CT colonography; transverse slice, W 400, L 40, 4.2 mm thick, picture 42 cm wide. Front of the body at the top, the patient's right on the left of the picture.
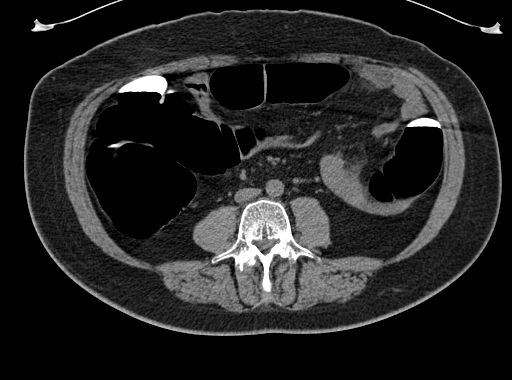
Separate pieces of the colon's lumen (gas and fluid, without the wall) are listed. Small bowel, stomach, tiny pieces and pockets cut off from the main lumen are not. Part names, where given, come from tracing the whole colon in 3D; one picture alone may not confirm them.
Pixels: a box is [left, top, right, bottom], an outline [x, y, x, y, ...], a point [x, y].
Patient prone (lying on the front): fluid settles along the anterior wall.
Height: about 3 cm above the iliac crests. Colon lumen: 7 pieces.
Ascending colon, on the patient's right, at outline [130, 144, 156, 152, 186, 170, 194, 181, 187, 202, 183, 204, 176, 197, 177, 212, 151, 232, 140, 235, 124, 231, 121, 224, 127, 223, 106, 211, 87, 166, 90, 156, 105, 152, 102, 162, 107, 167, 126, 155, 130, 151, 123, 146]: 5.9 cm wide, gas-filled, no fluid. Transverse colon, on the patient's right, at outline [151, 75, 161, 77, 161, 94, 157, 99, 160, 106, 166, 101, 165, 83, 191, 110, 192, 117, 216, 126, 223, 170, 195, 170, 148, 139, 99, 132, 104, 112, 125, 103, 119, 90]: 3.9 cm wide, fluid fills about 10%, tagged (770 HU), up to 16 mm deep, fluid at [119, 75, 161, 94] and [165, 83, 173, 96]. Sigmoid colon, near the midline, at [211, 66, 261, 107]: 3.3 cm wide, gas-filled, no fluid. Transverse colon, on the patient's right, at outline [223, 128, 231, 133, 238, 152, 238, 156, 236, 159, 230, 163, 228, 160, 227, 147]: 0.9 cm wide, filled with gas. Sigmoid colon, on the patient's left, at [267, 64, 346, 101]: 3.1 cm wide, gas-filled, no fluid. Descending colon, on the patient's left, at outline [379, 174, 385, 183, 390, 195, 389, 197, 381, 197, 377, 195, 373, 190, 373, 181]: 1.1 cm wide, filled with gas. Descending colon, on the patient's left, at [385, 119, 441, 193]: 3.4 cm wide, about 10% fluid, tagged (890 HU), up to 9 mm deep, fluid at [408, 119, 439, 129].